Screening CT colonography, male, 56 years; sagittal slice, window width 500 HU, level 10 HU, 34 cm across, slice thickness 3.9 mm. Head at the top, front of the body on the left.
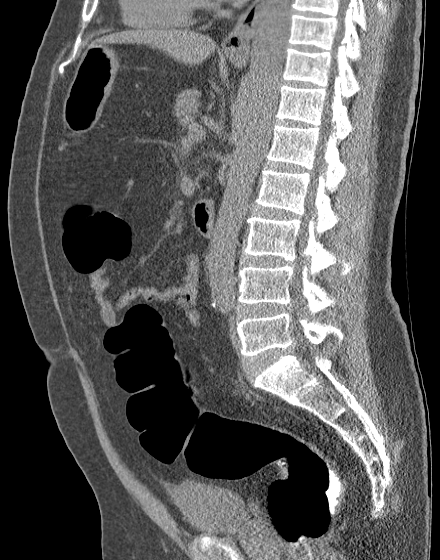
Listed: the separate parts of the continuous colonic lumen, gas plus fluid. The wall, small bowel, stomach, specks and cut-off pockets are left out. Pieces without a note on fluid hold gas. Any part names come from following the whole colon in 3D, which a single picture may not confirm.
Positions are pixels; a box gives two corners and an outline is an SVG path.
Patient supine (lying on the back): fluid settles along the back wall.
The plane lies in the midline. The open lumen of the colon shows in 4 places.
1. Transverse colon: outline M102 213L110 214L124 222L128 227V233L118 231L116 257H105L92 270H78L64 249L65 232L71 226Z; 3.4 cm wide.
2. Transverse colon: x1=66 y1=208 x2=86 y2=222; 0.8 cm wide.
3. Sigmoid colon near the rectum: outline M140 305L158 314L157 325L169 338L182 386L197 412L178 453L169 462L153 455L141 443L140 436L149 428H136L128 417L129 399L157 388L160 383L154 381L136 390L126 389L119 383L115 364L120 356L135 348L125 346L113 352L105 346L107 333L121 326L127 313Z; 3.9 cm wide.
4. Rectum near the sigmoid colon: outline M206 414L285 435L306 447L325 467L332 468L340 490L334 512L327 515L322 532L311 535L301 527L296 538L288 540L270 512L272 485L279 480L285 481L289 491L293 488L287 480L295 473L290 456H279L248 474L232 478L208 476L190 468L185 451Z; 4.5 cm wide; fluid fills about 5%, tagged (790 HU), up to 15 mm deep, fluid at x1=322 y1=466 x2=340 y2=514.